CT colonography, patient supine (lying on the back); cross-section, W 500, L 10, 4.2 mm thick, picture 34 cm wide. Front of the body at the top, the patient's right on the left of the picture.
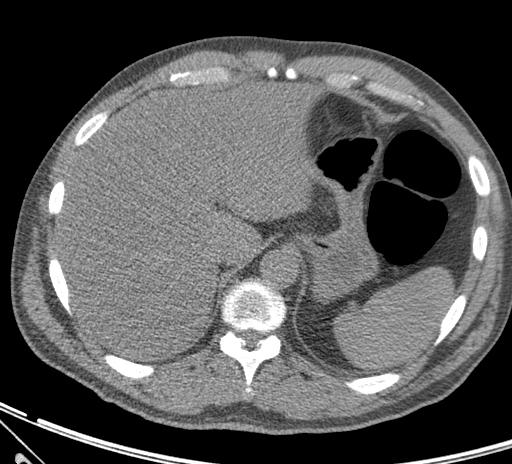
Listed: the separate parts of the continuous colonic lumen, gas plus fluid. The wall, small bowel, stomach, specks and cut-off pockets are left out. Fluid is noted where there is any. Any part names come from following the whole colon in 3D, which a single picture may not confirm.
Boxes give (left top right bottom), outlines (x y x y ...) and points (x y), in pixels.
The slice lies about 19 cm above the top of the iliac crests. The open lumen of the colon shows in 2 places.
| Part | Side | Place | Width |
| --- | --- | --- | --- |
| descending colon running into the splenic flexure | on the patient's left | (369 183 445 261) | 3.8 cm |
| splenic flexure | on the patient's left | (386 132 458 195) | 3.2 cm |